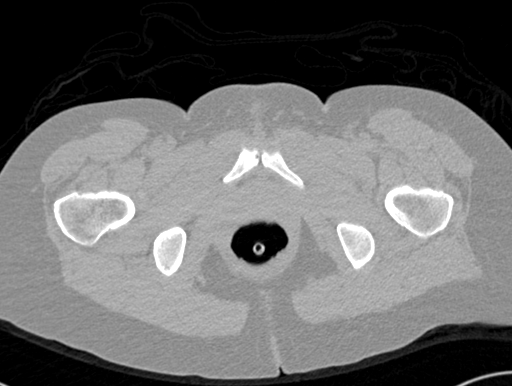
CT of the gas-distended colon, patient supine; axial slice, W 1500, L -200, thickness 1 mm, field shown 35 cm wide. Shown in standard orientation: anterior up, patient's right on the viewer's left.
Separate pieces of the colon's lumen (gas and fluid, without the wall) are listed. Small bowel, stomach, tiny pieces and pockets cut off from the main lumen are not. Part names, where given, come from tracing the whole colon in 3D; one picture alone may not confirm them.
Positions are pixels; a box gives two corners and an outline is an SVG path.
Height: about 18 cm below the top of the iliac crests. Colon lumen: one piece.
Rectum, near the midline, at x1=231 y1=224 x2=287 y2=262: 2.5 cm wide, filled with gas.